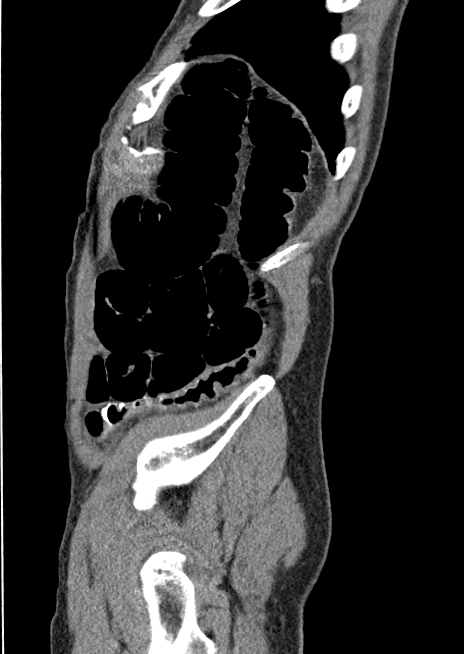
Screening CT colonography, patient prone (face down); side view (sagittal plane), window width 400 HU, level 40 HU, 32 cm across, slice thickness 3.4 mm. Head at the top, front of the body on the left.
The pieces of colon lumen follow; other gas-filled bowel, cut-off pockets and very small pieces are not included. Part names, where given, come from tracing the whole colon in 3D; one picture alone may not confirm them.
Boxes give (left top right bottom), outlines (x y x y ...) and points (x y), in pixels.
The plane lies 13 cm left of the midline. 4 separate pieces of colon lumen.
1. Sigmoid colon: (88 413 100 431); 0.8 cm wide; filled with gas.
2. Splenic flexure running into the transverse colon: outline (217 64 249 83 241 96 211 82 245 110 242 118 227 117 239 124 230 131 238 138 235 150 207 144 235 158 233 171 220 168 233 178 227 203 207 200 220 208 224 224 213 232 216 244 206 259 150 282 143 270 142 277 136 275 121 260 115 218 134 198 139 225 146 202 158 223 159 206 173 212 161 190 169 157 180 152 166 141 174 131 168 113 181 96 194 96 186 93 190 76); 3.8 cm wide; gas-filled, no fluid.
3. Sigmoid-descending junction: outline (226 369 233 371 232 376 229 378 228 382 226 380 214 378 211 380 210 383 210 393 200 391 195 399 183 398 187 396 189 391 196 390 200 383 206 383 213 374 223 372); 0.7 cm wide; no fluid.
4. Descending colon: outline (263 101 284 106 291 120 301 125 309 146 298 147 298 152 306 157 305 171 300 172 302 189 285 185 280 188 291 205 280 215 285 223 282 239 260 258 248 259 241 249 251 246 240 242 239 235 246 218 242 207 244 194 249 190 249 168 253 152 260 148 253 141 250 128 261 122 251 120 250 108); 3.2 cm wide; filled with gas.